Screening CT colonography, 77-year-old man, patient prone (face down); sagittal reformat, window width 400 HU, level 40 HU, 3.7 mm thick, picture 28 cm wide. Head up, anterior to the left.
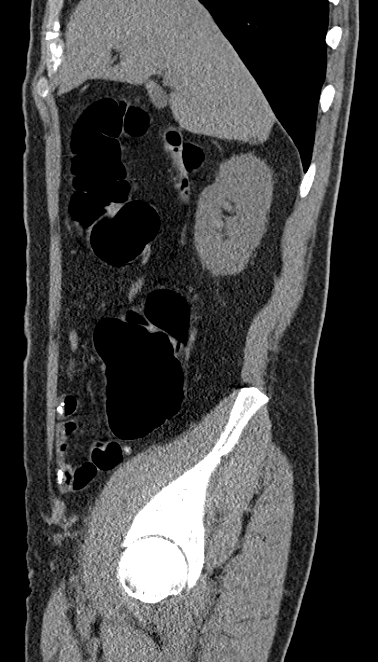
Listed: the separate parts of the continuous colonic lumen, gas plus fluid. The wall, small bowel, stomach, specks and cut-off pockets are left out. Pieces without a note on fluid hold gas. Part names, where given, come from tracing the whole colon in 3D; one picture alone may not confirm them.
In pixels: boxes by their left, top, right and bottom edges, outlines as x,y pairs in turn, points as (x, y).
The plane lies 8 cm right of the midline. The open lumen of the colon shows in 5 places.
1. Colonic loop: (l=72, t=99, r=127, b=221); 2.6 cm wide.
2. Colonic loop: outline (133,202,145,204,154,211,158,220,154,235,140,250,128,253,126,261,103,259,91,242,92,232,110,223,125,206); 3.0 cm wide.
3. Colonic loop: (l=95, t=319, r=181, b=438); 5.2 cm wide.
4. Colonic loop: (l=125, t=109, r=146, b=133); 1.5 cm wide.
5. Colonic loop: (l=147, t=292, r=186, b=334); 2.6 cm wide.